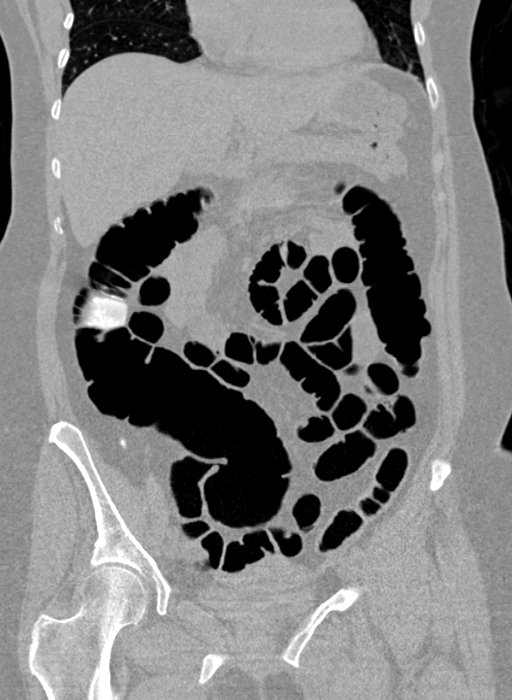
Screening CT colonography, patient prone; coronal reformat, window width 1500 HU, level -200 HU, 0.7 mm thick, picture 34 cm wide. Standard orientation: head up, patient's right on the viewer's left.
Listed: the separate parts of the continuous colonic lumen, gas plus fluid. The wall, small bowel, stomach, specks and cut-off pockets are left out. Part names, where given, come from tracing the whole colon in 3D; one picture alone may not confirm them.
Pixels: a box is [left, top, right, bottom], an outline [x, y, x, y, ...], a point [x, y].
6 separate pieces of colon lumen.
1. Stretch from the ascending colon to the cecum, on the patient's right: outline [84, 328, 99, 330, 92, 336, 96, 342, 103, 342, 112, 330, 125, 328, 131, 341, 136, 339, 150, 346, 143, 359, 145, 364, 151, 362, 156, 347, 166, 349, 190, 369, 206, 371, 221, 386, 239, 392, 244, 400, 261, 408, 271, 419, 290, 466, 280, 475, 287, 478, 287, 486, 276, 512, 252, 526, 225, 524, 211, 515, 204, 488, 208, 478, 219, 470, 218, 464, 228, 464, 225, 456, 201, 456, 159, 430, 156, 422, 139, 426, 131, 423, 128, 415, 119, 418, 99, 410, 88, 392, 94, 381, 86, 380, 77, 353, 76, 336]; 4.8 cm wide; filled with gas.
2. Right colic (hepatic) flexure running into the ascending colon, on the patient's right: outline [198, 189, 199, 209, 191, 212, 196, 229, 187, 239, 175, 239, 160, 263, 146, 264, 147, 274, 132, 280, 112, 266, 102, 265, 129, 284, 117, 287, 121, 298, 116, 299, 123, 302, 126, 310, 119, 326, 90, 326, 87, 323, 94, 309, 93, 298, 103, 298, 106, 293, 91, 285, 89, 275, 91, 265, 99, 262, 96, 255, 102, 237, 111, 228, 124, 228, 123, 220, 138, 210, 151, 214, 156, 202, 166, 206, 171, 196]; 3.4 cm wide; 20% of it is fluid, contrast-tagged, about 470 HU, fluid at [87, 282, 126, 328].
3. Sigmoid colon, on the patient's left: outline [341, 511, 354, 512, 361, 519, 361, 522, 357, 528, 344, 537, 340, 544, 335, 547, 326, 548, 325, 550, 324, 548, 322, 550, 320, 546, 322, 545, 323, 537, 327, 529, 334, 522, 335, 517]; 1.5 cm wide; gas-filled, no fluid.
4. Transverse colon, on the patient's left: outline [355, 187, 374, 194, 394, 214, 404, 240, 401, 248, 412, 263, 406, 274, 414, 273, 419, 282, 417, 298, 423, 301, 422, 316, 429, 325, 429, 333, 419, 339, 420, 354, 412, 364, 416, 371, 411, 375, 386, 350, 387, 343, 379, 336, 369, 306, 367, 292, 372, 287, 362, 279, 367, 258, 360, 251, 366, 241, 356, 238, 353, 223, 353, 217, 367, 205, 350, 212, 344, 209, 343, 201]; 3.3 cm wide; gas-filled, no fluid.
5. Sigmoid colon, on the patient's left: [362, 499, 378, 512]; 0.8 cm wide; filled with gas.
6. Junction of the sigmoid and descending colon, on the patient's left: outline [392, 449, 400, 449, 404, 452, 406, 464, 397, 485, 391, 491, 389, 489, 386, 492, 388, 494, 387, 499, 381, 501, 375, 498, 374, 489, 384, 489, 382, 484, 377, 480, 377, 475, 383, 461]; 1.5 cm wide; gas only.